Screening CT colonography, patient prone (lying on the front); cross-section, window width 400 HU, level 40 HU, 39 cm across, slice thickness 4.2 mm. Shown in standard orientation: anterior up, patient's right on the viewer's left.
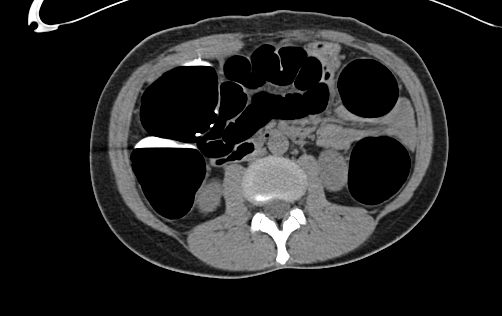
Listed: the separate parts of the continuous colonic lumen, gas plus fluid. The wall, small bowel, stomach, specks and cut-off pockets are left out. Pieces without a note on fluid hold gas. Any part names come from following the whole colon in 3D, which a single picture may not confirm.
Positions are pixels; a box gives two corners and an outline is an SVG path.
Height: about 8 cm above the iliac crests. Colon lumen: 3 pieces.
Transverse colon running into the ascending colon, on the patient's right, at x1=132 y1=62 x2=216 y2=217: 5.0 cm wide, 5% of it is fluid, tagged (600 HU), up to 10 mm deep, fluid at x1=185 y1=62 x2=207 y2=66 and x1=136 y1=136 x2=184 y2=148. Transverse colon, on the patient's left, at x1=339 y1=60 x2=396 y2=116: 4.2 cm wide. Descending colon, on the patient's left, at x1=349 y1=138 x2=408 y2=203: 4.4 cm wide.
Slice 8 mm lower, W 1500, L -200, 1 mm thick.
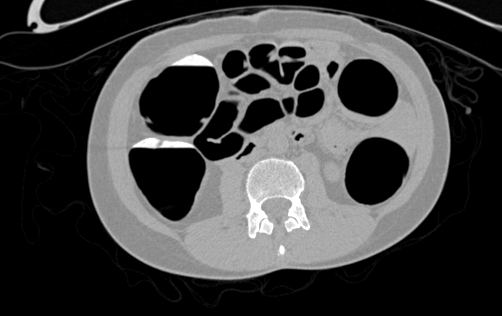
The open lumen of the colon shows in 4 places.
Ascending colon, on the patient's right, at x1=129 y1=137 x2=204 y2=219: 5.0 cm wide, about 10% fluid, contrast-tagged, about 590 HU, up to 9 mm deep, fluid at x1=133 y1=137 x2=192 y2=147. Transverse colon near the right colic (hepatic) flexure, on the patient's right, at x1=140 y1=55 x2=218 y2=135: 4.7 cm wide, 10% of it is fluid, tagged (570 HU), up to 9 mm deep, fluid at x1=169 y1=55 x2=212 y2=66. Transverse colon, on the patient's left, at x1=338 y1=60 x2=397 y2=115: 4.2 cm wide. Descending colon, on the patient's left, at x1=345 y1=138 x2=408 y2=204: 4.4 cm wide.
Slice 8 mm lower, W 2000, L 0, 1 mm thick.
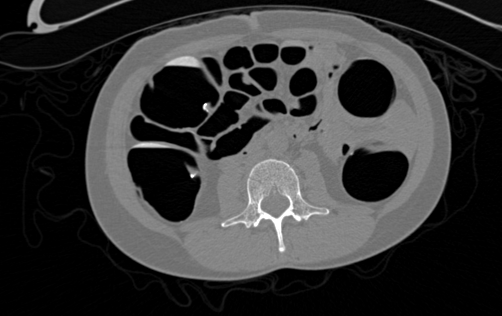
5 separate pieces of colon lumen.
Ascending colon, on the patient's right, at x1=128 y1=143 x2=199 y2=220: 3.9 cm wide, 5% of it is fluid, tagged (590 HU), up to 4 mm deep, fluid at x1=137 y1=143 x2=165 y2=147. Transverse colon, on the patient's right, at x1=141 y1=56 x2=218 y2=127: 4.2 cm wide, about 5% fluid, tagged bright, near 540 HU, up to 9 mm deep, fluid at x1=167 y1=56 x2=198 y2=66. Transverse colon, on the patient's right, at x1=203 y1=58 x2=221 y2=84: 0.8 cm wide. Transverse colon, on the patient's left, at x1=338 y1=60 x2=394 y2=116: 4.1 cm wide. Descending colon, on the patient's left, at x1=343 y1=149 x2=407 y2=200: 3.7 cm wide.